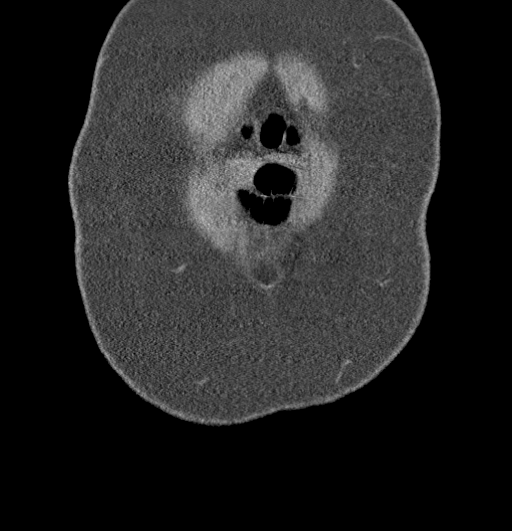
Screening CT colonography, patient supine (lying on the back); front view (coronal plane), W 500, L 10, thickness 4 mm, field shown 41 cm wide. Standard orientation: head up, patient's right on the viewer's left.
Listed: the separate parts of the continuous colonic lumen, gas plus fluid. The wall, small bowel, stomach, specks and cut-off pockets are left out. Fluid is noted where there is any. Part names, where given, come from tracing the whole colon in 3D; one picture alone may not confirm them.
Boxes give (left top right bottom), outlines (x y x y ...) and points (x y), in pixels.
Colon lumen: one piece.
1. Colon, near the midline: (263 125 281 145); 1.4 cm wide.